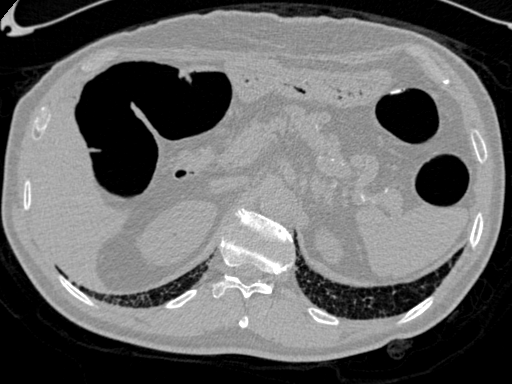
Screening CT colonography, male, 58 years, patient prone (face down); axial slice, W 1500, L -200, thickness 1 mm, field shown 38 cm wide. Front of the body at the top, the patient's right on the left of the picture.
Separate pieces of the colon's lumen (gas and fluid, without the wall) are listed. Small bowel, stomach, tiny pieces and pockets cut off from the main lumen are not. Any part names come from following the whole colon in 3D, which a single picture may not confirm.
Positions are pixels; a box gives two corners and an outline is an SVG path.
Level: about 14 cm above the iliac crests. The open lumen of the colon shows in 3 places.
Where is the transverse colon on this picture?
Transverse colon running into the hepatic flexure, on the patient's right, outline M128 62H153L175 68L177 77L190 85L192 73H223L231 93L227 108L212 127L176 139L161 135L131 100L129 107L152 135L157 156L142 191L121 195L98 181L91 153L102 150L88 146L75 112L89 81L114 65Z, 4.2 cm wide, filled with gas; on the patient's left, x1=376 y1=89 x2=438 y2=142, 3.7 cm wide, gas, with bright residue at its wall.
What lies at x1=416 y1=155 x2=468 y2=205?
Descending colon near the left colic (splenic) flexure, 3.5 cm wide, filled with gas.